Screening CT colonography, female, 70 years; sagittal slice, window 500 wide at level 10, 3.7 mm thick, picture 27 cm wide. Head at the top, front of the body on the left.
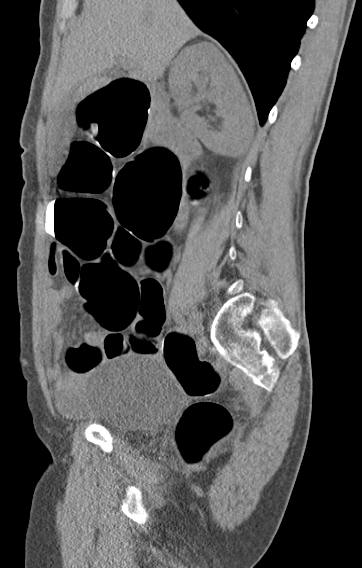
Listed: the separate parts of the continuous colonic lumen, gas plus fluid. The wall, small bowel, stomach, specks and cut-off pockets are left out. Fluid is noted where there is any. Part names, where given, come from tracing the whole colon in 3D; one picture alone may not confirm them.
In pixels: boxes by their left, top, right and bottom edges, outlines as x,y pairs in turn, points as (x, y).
Position: prone (lying on the front), as the fluid layers on the anterior side.
The plane lies 4 cm right of the midline. 10 separate pieces of colon lumen.
| Part | Place | Width | Content |
| --- | --- | --- | --- |
| transverse colon | (l=46, t=199, r=112, b=258) | 3.8 cm | fluid fills about 10%, contrast-tagged, about 770 HU, up to 7 mm deep, fluid at (l=46, t=204, r=54, b=233) |
| transverse colon | (l=59, t=141, r=110, b=192) | 3.2 cm | gas |
| transverse colon | (l=77, t=79, r=149, b=155) | 3.8 cm | gas |
| cecum | (l=80, t=258, r=138, b=329) | 3.6 cm | gas |
| transverse colon | (l=113, t=149, r=180, b=239) | 4.9 cm | gas |
| transverse colon | (l=113, t=230, r=138, b=263) | 1.8 cm | gas |
| upper cecum or lowest ascending colon | (l=149, t=245, r=168, b=267) | 1.3 cm | gas |
| sigmoid colon | outline (171,334,188,338,193,343,195,358,199,362,209,364,217,378,217,384,213,390,194,395,186,390,168,364,165,352,162,350,166,338) | 2.4 cm | gas |
| rectosigmoid region | (l=177, t=403, r=230, b=460) | 3.0 cm | gas |
| ascending colon | (l=190, t=178, r=202, b=193) | 0.5 cm | gas |